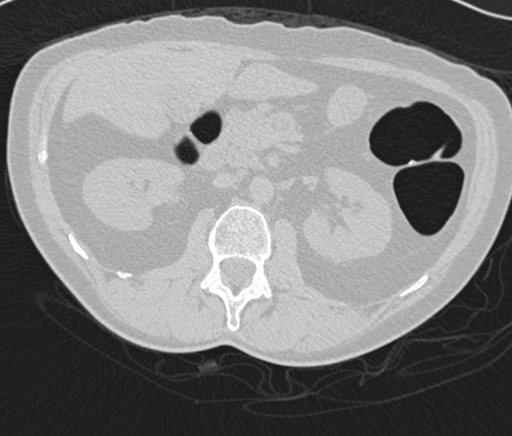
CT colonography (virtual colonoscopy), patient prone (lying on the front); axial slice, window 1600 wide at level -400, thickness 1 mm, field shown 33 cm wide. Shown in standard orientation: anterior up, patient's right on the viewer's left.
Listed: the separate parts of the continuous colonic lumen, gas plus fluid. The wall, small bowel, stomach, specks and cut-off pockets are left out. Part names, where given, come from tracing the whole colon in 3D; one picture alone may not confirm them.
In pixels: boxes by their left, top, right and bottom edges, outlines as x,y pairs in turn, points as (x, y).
Height: about 8 cm above the top of the iliac crests. 4 separate pieces of colon lumen.
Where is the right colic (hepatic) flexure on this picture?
On the patient's right, (l=177, t=139, r=197, b=163), 1.1 cm wide, gas only; near the midline, (l=191, t=112, r=220, b=143), 1.6 cm wide, no fluid.
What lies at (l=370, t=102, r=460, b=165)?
Transverse colon, 3.3 cm wide, gas-filled, no fluid.
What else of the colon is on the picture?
Descending colon, on the patient's left, (l=394, t=162, r=463, b=234), 3.8 cm wide, gas only.
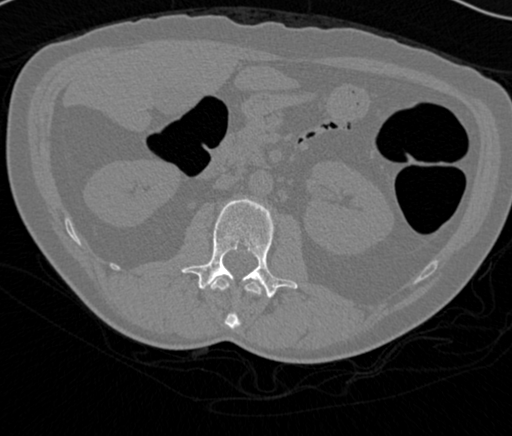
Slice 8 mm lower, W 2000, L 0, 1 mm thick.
Colon lumen: 3 pieces.
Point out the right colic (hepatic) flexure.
On the patient's right, outline (205,97,213,97,223,103,227,111,226,128,217,145,209,147,204,142,200,143,209,160,199,172,188,175,175,163,155,153,147,139,180,120), 2.7 cm wide, no fluid.
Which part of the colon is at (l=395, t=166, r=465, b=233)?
Descending colon, 3.8 cm wide, no fluid.
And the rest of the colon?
Transverse colon, on the patient's left, (l=377, t=103, r=467, b=161), 3.6 cm wide, gas-filled, no fluid.
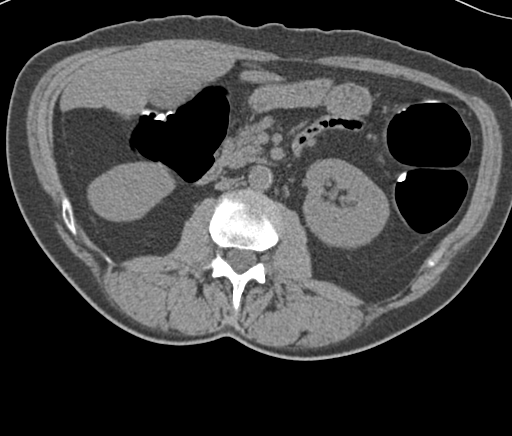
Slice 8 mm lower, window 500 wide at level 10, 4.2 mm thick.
The open lumen of the colon shows in 3 places.
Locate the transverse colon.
On the patient's left, (l=388, t=104, r=469, b=165), 3.8 cm wide, filled with gas.
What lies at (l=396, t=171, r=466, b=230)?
Descending colon, 3.5 cm wide, gas, with bright residue at its wall.
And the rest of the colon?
Right colic (hepatic) flexure running into the ascending colon, on the patient's right, outline (206,89,216,90,226,101,226,126,211,153,211,164,199,177,188,180,158,156,152,159,143,154,133,136,147,119,152,122,158,114,165,116,166,123,169,115,175,115), 3.6 cm wide, under 5% fluid, contrast-tagged, about 500 HU, up to 6 mm deep, fluid at (l=153, t=114, r=165, b=122).